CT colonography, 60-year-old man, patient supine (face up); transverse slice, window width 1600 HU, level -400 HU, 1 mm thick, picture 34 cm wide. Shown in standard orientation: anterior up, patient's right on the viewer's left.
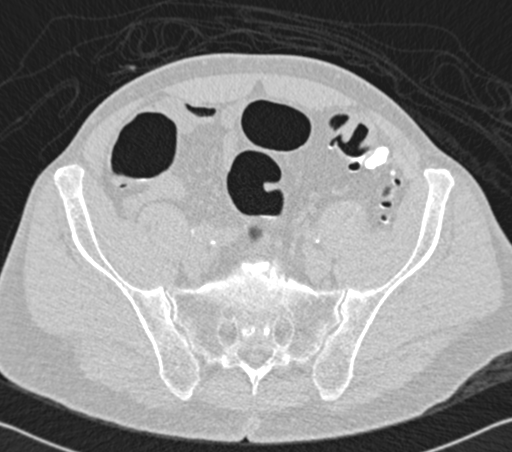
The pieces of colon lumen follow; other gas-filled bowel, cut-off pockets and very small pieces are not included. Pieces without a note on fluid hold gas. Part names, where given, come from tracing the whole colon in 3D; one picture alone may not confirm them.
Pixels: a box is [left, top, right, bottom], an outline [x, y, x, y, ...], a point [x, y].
Level: about 6 cm below the iliac crests. Colon lumen: 5 pieces.
1. Cecum, on the patient's right: [112, 113, 175, 181]; 3.7 cm wide.
2. Sigmoid colon, near the midline: [228, 151, 282, 214]; 2.4 cm wide.
3. Sigmoid colon, near the midline: [242, 101, 309, 150]; 2.9 cm wide.
4. Sigmoid colon, on the patient's left: [331, 115, 347, 128]; 0.6 cm wide.
5. Sigmoid colon, on the patient's left: outline [360, 124, 363, 125, 367, 131, 357, 146, 359, 150, 363, 150, 358, 155, 358, 157, 362, 158, 362, 160, 355, 160, 353, 159, 352, 155, 346, 153, 341, 148, 336, 139, 332, 142, 332, 144, 331, 142, 339, 136, 342, 143, 347, 143, 351, 139, 354, 132]; 0.9 cm wide; gas, with bright residue at its wall.